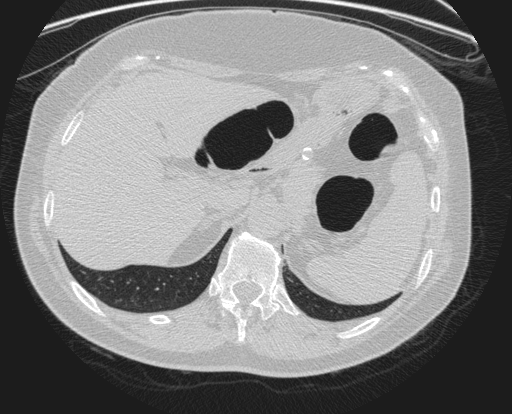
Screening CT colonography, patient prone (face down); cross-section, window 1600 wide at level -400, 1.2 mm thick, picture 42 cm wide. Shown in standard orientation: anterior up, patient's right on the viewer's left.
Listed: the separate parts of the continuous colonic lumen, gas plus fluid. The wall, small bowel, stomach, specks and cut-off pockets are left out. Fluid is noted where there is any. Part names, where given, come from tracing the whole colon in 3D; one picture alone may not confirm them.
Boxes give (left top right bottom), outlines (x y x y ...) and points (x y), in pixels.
Level: about 13 cm above the top of the iliac crests. The open lumen of the colon shows in 3 places.
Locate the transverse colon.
Transverse colon running into the hepatic flexure, across the midline, outline (272 101 282 102 288 107 292 126 281 137 275 137 267 127 271 143 264 153 233 169 219 167 206 149 203 150 208 160 206 166 196 160 196 153 206 147 204 139 215 126 243 110 256 110), 3.9 cm wide; on the patient's left, (349 113 396 159), 2.7 cm wide.
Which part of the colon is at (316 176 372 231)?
Descending colon near the splenic flexure, 4.0 cm wide.